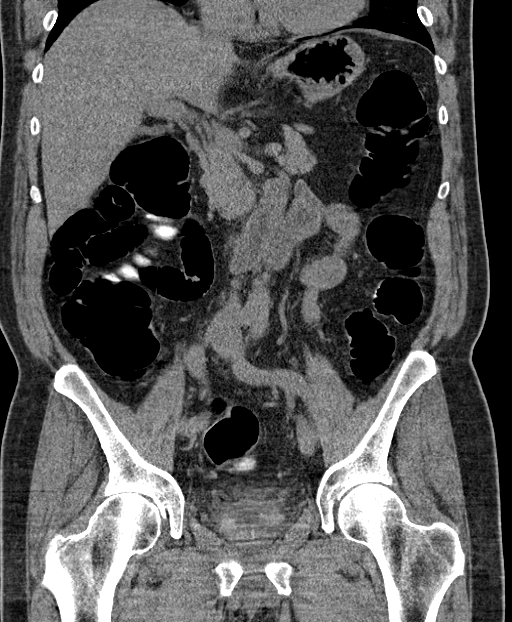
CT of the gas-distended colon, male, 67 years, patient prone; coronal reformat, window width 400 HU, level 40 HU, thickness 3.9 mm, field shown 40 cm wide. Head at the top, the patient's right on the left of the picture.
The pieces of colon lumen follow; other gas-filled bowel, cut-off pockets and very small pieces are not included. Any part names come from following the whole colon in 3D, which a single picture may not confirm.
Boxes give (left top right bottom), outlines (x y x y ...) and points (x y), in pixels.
The open lumen of the colon shows in 11 places.
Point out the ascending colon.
Ascending colon near the cecum, on the patient's right, (63 281 158 373), 4.5 cm wide, gas only; on the patient's right, (98 275 119 280), 0.4 cm wide, fluid fills about 85%, tagged (400 HU), fluid at (99 276 119 280); hepatic flexure running into the ascending colon, on the patient's right, (111 137 189 216), 3.8 cm wide, no fluid; on the patient's right, (122 267 135 276), 0.6 cm wide, filled with fluid, contrast-tagged, about 360 HU.
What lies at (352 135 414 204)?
Transverse colon near the left colic (splenic) flexure, 2.0 cm wide, no fluid.
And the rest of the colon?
Sigmoid colon, near the midline, outline (235 409 247 411 256 420 255 441 242 452 230 454 217 462 206 448 207 433 218 423 229 421 233 417), 2.6 cm wide, no fluid.
Junction of the sigmoid and descending colon, on the patient's left, (347 315 393 377), 2.4 cm wide, gas-filled, no fluid.
Left colic (splenic) flexure, on the patient's left, (358 72 424 124), 3.7 cm wide, gas only.
Descending colon, on the patient's left, (368 216 422 266), 3.2 cm wide, filled with gas.
Descending colon, on the patient's left, (376 281 420 323), 2.5 cm wide, filled with gas.
Descending colon running into the left colic (splenic) flexure, on the patient's left, (414 119 427 134), 0.7 cm wide, gas-filled, no fluid.